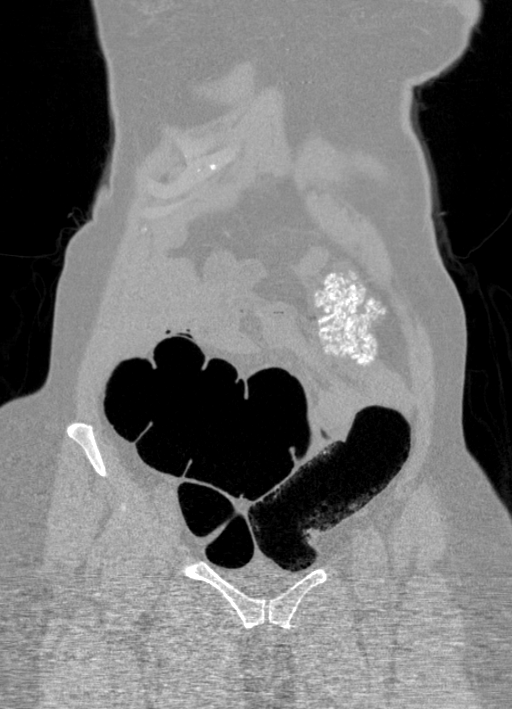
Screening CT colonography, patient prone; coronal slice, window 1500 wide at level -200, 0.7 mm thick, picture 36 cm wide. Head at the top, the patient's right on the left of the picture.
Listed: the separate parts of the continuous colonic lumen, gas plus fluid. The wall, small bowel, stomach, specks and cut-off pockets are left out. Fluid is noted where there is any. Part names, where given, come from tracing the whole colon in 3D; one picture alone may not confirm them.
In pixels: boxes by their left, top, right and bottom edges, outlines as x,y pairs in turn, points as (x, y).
The open lumen of the colon shows in 5 places.
1. Colonic loop, on the patient's right: (l=105, t=337, r=308, b=500); 6.6 cm wide.
2. Colonic loop, on the patient's right: (l=178, t=483, r=233, b=535); 3.0 cm wide.
3. Colonic loop, near the midline: (l=206, t=516, r=253, b=567); 2.6 cm wide.
4. Colonic loop, on the patient's left: outline (373,406,398,413,407,424,405,459,378,491,370,487,374,493,361,493,360,502,351,499,337,511,336,526,313,535,314,561,296,570,283,568,262,551,249,511,275,501,276,496,264,498,277,486,294,484,302,467,330,459,358,413); 4.0 cm wide; a trace of fluid.
5. Colonic loop, on the patient's left: (l=312, t=274, r=387, b=363); 3.8 cm wide; fluid-filled, almost no gas, contrast-tagged, about 320 HU.